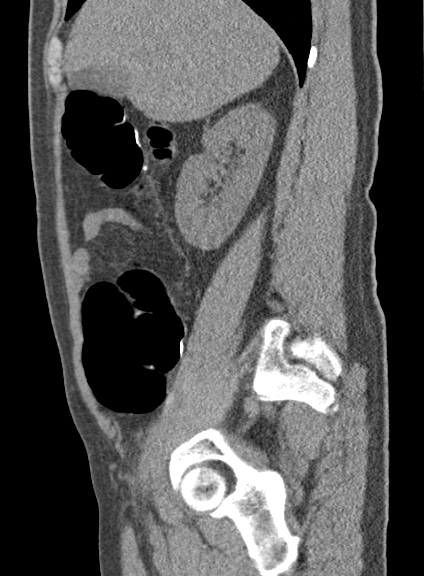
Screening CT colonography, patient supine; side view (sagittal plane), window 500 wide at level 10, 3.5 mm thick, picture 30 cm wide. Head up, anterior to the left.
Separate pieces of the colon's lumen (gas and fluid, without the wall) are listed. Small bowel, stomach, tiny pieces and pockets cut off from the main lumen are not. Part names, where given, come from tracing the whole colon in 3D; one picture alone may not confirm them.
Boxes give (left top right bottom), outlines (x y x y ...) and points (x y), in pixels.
The plane lies 5 cm right of the midline. Colon lumen: 2 pieces.
Hepatic flexure running into the ascending colon at outline (73 92 93 94 93 103 111 99 120 107 120 119 110 125 112 128 130 126 141 159 137 174 128 183 115 186 103 178 120 157 95 173 76 158 76 147 68 145 70 133 66 131 64 135 63 123 66 103): 3.0 cm wide, gas-filled; some tagged residue lies along the wall. Cecum near the ascending colon at (84 271 182 411): 4.1 cm wide, gas-filled; some tagged residue lies along the wall.